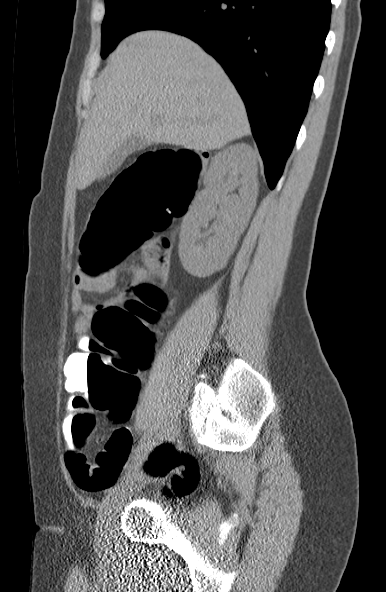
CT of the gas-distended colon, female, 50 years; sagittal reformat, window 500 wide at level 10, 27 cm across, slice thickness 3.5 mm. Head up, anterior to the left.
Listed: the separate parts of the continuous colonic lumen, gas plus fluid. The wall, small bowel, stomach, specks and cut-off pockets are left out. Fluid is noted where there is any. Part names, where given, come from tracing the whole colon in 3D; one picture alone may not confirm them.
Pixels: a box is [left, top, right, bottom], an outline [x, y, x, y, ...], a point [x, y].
The fluid lies against the front wall of the bowel, so the patient is prone (face down).
The plane lies 5 cm right of the midline. Colon lumen: 7 pieces.
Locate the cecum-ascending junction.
[128, 302, 156, 320], 0.8 cm wide; outline [143, 285, 153, 287, 162, 294, 163, 304, 159, 308, 149, 305, 140, 296, 137, 290, 140, 286], 1.2 cm wide.
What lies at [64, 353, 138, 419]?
Cecum, 2.7 cm wide, 30% of it is fluid, contrast-tagged, about 970 HU, up to 18 mm deep, fluid at [64, 353, 89, 396].
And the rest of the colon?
Colon, [68, 397, 85, 407], 0.7 cm wide, about 40% fluid, contrast-tagged, about 450 HU, up to 5 mm deep, fluid at [68, 397, 74, 407].
Cecum, outline [114, 307, 136, 318, 150, 333, 151, 349, 144, 367, 119, 349, 107, 346, 102, 348, 105, 351, 100, 351, 91, 347, 85, 349, 80, 345, 93, 330, 95, 316, 100, 311], 2.7 cm wide, a trace of fluid.
Transverse colon running into the right colic (hepatic) flexure, outline [163, 150, 172, 151, 178, 158, 180, 151, 188, 151, 198, 159, 195, 186, 186, 209, 174, 214, 165, 206, 163, 212, 170, 219, 165, 227, 151, 228, 148, 237, 114, 264, 102, 265, 94, 273, 85, 269, 82, 259, 89, 258, 81, 250, 81, 243, 90, 231, 89, 223, 100, 199, 140, 157], 4.1 cm wide.
Colon, [113, 361, 135, 371], 0.4 cm wide.